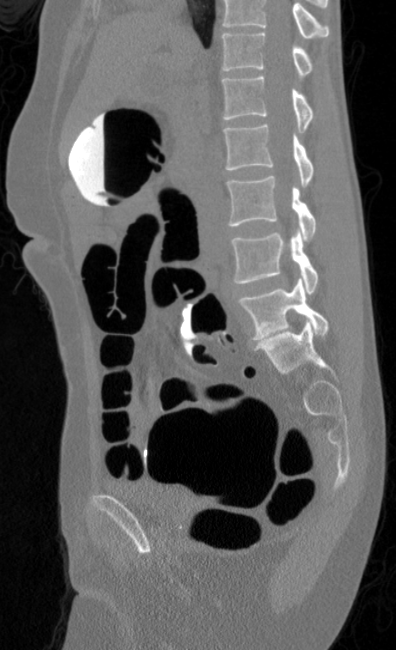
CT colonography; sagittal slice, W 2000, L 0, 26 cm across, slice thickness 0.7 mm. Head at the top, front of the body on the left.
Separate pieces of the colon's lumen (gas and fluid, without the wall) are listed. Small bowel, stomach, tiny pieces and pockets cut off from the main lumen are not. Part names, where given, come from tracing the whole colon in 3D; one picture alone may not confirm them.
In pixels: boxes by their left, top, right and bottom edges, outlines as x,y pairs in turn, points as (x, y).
Patient prone (lying on the front): fluid settles along the anterior wall.
The plane lies 1 cm left of the midline. Colon lumen: 8 pieces.
Colonic loop at (l=68, t=109, r=163, b=204): 4.7 cm wide, fluid fills about 40%, tagged bright, near 950 HU, up to 30 mm deep, fluid at (l=68, t=114, r=112, b=204). Colonic loop at (l=148, t=399, r=277, b=507): 5.7 cm wide, gas, with bright residue at its wall. Colonic loop at (l=180, t=294, r=224, b=333): 2.1 cm wide, about 25% fluid, contrast-tagged, about 1300 HU, up to 11 mm deep, fluid at (l=180, t=304, r=195, b=333). Colonic loop at (l=184, t=344, r=214, b=363): 0.9 cm wide, fluid fills about 40%, tagged bright, near 860 HU, up to 9 mm deep, fluid at (l=184, t=344, r=196, b=357). Rectum at (l=191, t=510, r=259, b=548): 2.4 cm wide, gas-filled, no fluid. Colonic loop at (l=208, t=385, r=240, b=399): 0.9 cm wide, gas-filled, no fluid. Colonic loop at (l=267, t=479, r=313, b=523): 2.0 cm wide, gas-filled, no fluid. Colonic loop at (l=280, t=431, r=311, b=474): 2.0 cm wide, no fluid.